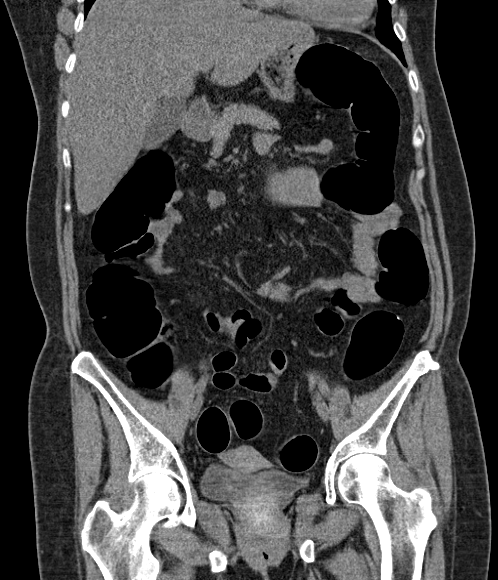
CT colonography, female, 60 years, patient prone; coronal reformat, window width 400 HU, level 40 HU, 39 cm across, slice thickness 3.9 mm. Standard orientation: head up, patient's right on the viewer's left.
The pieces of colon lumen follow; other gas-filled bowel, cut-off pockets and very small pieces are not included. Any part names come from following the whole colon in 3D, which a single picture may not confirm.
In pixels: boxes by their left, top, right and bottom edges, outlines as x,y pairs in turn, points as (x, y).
Colon lumen: 9 pieces.
Ascending colon near the cecum, on the patient's right, at (l=87, t=266, r=160, b=356): 3.8 cm wide, filled with gas. Transverse colon near the right colic (hepatic) flexure, on the patient's right, at outline (157,153,165,156,163,161,168,163,172,173,172,187,162,209,156,214,141,213,147,223,145,231,136,238,109,251,100,249,93,239,98,212,130,171,146,158,157,159): 3.6 cm wide, filled with gas. Cecum, on the patient's right, at (l=131, t=345, r=169, b=385): 2.5 cm wide, no fluid. Sigmoid colon, on the patient's right, at (l=198, t=409, r=228, b=451): 2.3 cm wide, filled with gas. Sigmoid colon, near the midline, at (l=231, t=402, r=260, b=437): 2.0 cm wide, no fluid. Sigmoid colon, on the patient's left, at (l=282, t=437, r=316, b=469): 2.3 cm wide, gas only. Splenic flexure running into the transverse colon, on the patient's left, at outline (322,45,343,48,371,64,396,102,397,124,390,167,392,195,375,212,354,210,350,203,344,206,324,188,331,170,346,165,361,169,364,166,358,161,371,161,358,154,357,141,360,134,370,134,372,130,356,124,353,100,346,107,330,104,317,94,317,84,298,76,303,56): 3.9 cm wide, no fluid. Junction of the sigmoid and descending colon, on the patient's left, at (l=346, t=313, r=402, b=376): 3.6 cm wide, filled with gas. Descending colon, on the patient's left, at (l=378, t=230, r=427, b=301): 3.0 cm wide, no fluid.